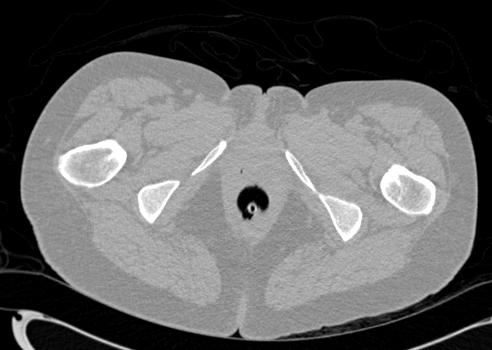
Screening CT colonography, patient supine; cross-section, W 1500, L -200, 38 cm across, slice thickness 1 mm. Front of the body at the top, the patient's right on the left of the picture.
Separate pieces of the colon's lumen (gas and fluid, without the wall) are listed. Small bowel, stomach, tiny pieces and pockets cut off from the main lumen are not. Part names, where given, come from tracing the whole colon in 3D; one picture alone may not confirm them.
Pixels: a box is [left, top, right, bottom], an outline [x, y, x, y, ...], a point [x, y].
The slice lies about 17 cm below the iliac crests. The open lumen of the colon shows in one place.
1. Rectum, near the midline: outline [254, 187, 261, 190, 265, 194, 267, 203, 264, 208, 261, 208, 253, 199, 249, 201, 245, 206, 244, 210, 251, 216, 249, 218, 248, 216, 244, 217, 243, 212, 238, 205, 238, 198, 242, 191]; 1.0 cm wide; gas only.